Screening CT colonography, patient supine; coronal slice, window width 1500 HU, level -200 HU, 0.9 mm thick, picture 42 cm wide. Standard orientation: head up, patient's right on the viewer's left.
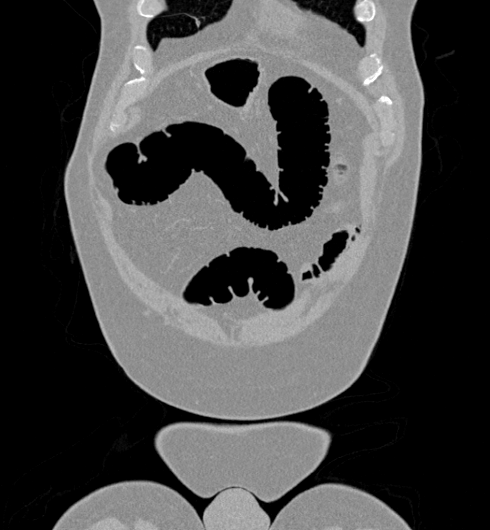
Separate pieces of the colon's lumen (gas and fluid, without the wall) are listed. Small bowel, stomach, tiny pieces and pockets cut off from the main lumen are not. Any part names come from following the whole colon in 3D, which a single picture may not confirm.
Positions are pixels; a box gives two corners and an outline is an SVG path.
2 separate pieces of colon lumen.
1. Transverse colon near the right colic (hepatic) flexure, across the midline: outline M285 77L303 79L307 92L316 89L327 109L328 164L320 166L326 182L317 186L321 197L304 220L276 229L259 226L193 167L160 201L136 204L119 197L106 167L112 150L131 143L140 164L148 160L140 149L145 137L161 131L170 137L169 125L198 122L240 145L243 160L252 161L274 191L273 205L278 194L287 203L279 186L282 132L268 103L269 89Z; 4.1 cm wide; filled with gas.
2. Sigmoid colon, across the midline: x1=184 y1=247 x2=293 y2=307; 2.8 cm wide; gas only.